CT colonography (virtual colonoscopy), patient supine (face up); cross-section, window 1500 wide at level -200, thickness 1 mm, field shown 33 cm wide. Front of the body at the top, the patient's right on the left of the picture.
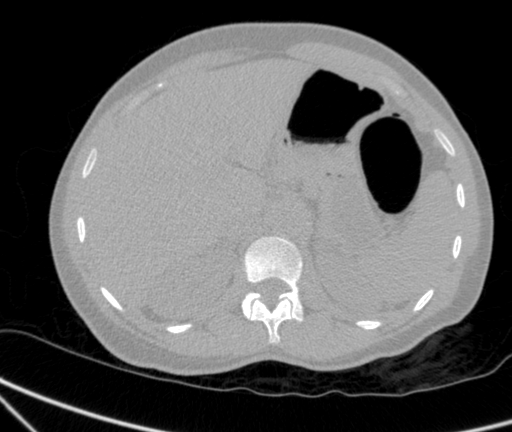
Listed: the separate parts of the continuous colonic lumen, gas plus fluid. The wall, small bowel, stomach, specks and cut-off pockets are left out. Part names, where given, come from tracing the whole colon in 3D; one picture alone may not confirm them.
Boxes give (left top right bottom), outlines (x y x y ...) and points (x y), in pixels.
Height: about 11 cm above the top of the iliac crests. One piece of colon lumen.
1. Left colic (splenic) flexure, on the patient's left: (360 118 420 212); 3.7 cm wide; gas-filled, no fluid.